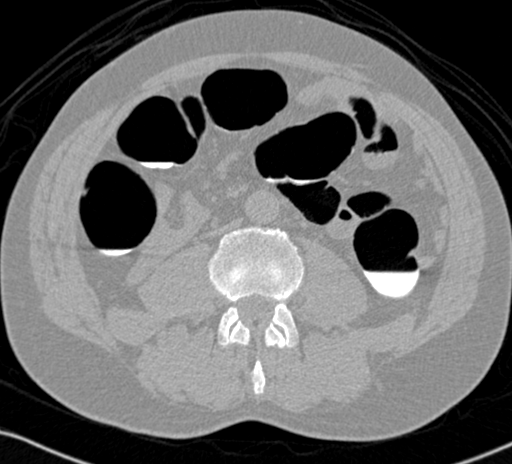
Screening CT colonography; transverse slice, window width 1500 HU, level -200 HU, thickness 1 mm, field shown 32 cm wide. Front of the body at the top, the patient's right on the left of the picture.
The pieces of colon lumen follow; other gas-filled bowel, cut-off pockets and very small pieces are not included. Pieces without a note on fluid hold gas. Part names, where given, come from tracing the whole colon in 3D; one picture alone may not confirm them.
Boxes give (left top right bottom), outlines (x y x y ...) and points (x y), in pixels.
Patient supine: fluid settles along the back wall.
The slice lies about 2 cm above the iliac crests. The open lumen of the colon shows in 6 places.
Colon, on the patient's right, at (80 161 155 255): 4.5 cm wide, fluid fills about 5%, contrast-tagged, about 620 HU, up to 5 mm deep, fluid at (98 248 131 255). Colon, on the patient's right, at (117 97 196 167): 3.9 cm wide, about 5% fluid, tagged bright, near 900 HU, up to 4 mm deep, fluid at (140 161 175 167). Colon, on the patient's right, at outline (188 97 197 100 203 116 204 127 198 137 190 121 190 118 182 106 182 102): 1.0 cm wide. Colon, near the midline, at (201 69 286 129): 3.7 cm wide. Colon, on the patient's left, at (255 112 355 183): 3.4 cm wide, a little fluid, tagged (360 HU), up to 4 mm deep, fluid at (267 177 281 182) and (294 179 306 183). Colon, on the patient's left, at (354 209 417 297): 3.3 cm wide, fluid fills about 25%, tagged (790 HU), up to 18 mm deep, fluid at (365 269 417 297).
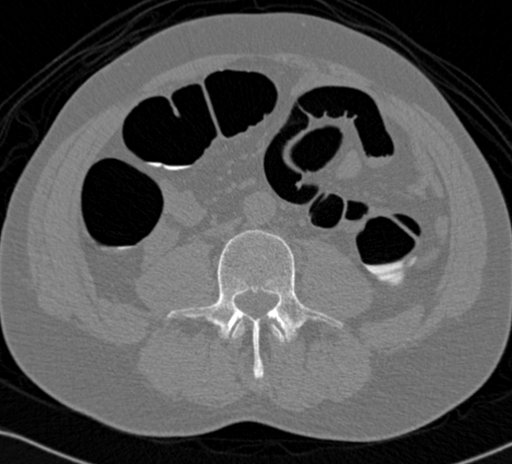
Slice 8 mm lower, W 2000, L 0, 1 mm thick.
6 separate pieces of colon lumen.
Colon, on the patient's right, at (82 159 162 250): 4.8 cm wide, a little fluid, up to 4 mm deep, fluid at (102 244 132 250). Colon, on the patient's right, at (123 85 215 169): 3.4 cm wide, under 5% fluid, contrast-tagged, about 760 HU, up to 6 mm deep, fluid at (148 161 185 169). Colon, near the midline, at (205 70 276 136): 3.4 cm wide. Colon, on the patient's left, at (292 127 341 170): 2.1 cm wide. Colon, on the patient's left, at (357 217 413 284): 2.9 cm wide, 25% of it is fluid, contrast-tagged, about 570 HU, up to 17 mm deep, fluid at (365 257 406 284). Colon, on the patient's left, at (396 215 419 234): 0.5 cm wide.
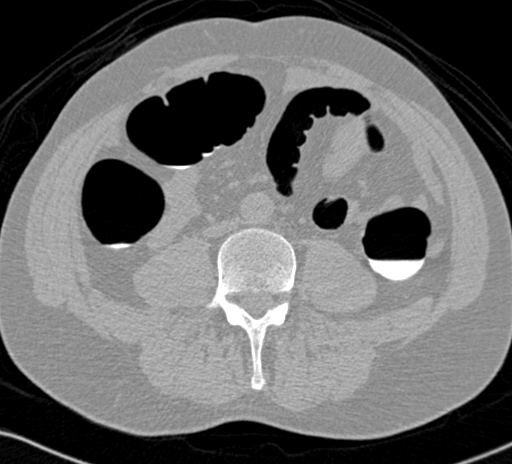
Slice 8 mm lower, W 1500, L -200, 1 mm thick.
The open lumen of the colon shows in 3 places.
Colon, on the patient's right, at (82 159 163 248): 4.7 cm wide, under 5% fluid, tagged bright, near 480 HU, up to 4 mm deep, fluid at (105 242 130 248). Colon, on the patient's right, at outline (220 72 249 77 263 91 260 111 238 139 202 151 201 158 184 169 165 167 131 141 127 121 140 103 159 97 167 107 170 104 166 95 173 88 200 78 206 84 211 74): 4.0 cm wide, under 5% fluid, tagged (460 HU), up to 3 mm deep, fluid at (167 165 189 169). Colon, on the patient's left, at (363 208 429 279): 3.8 cm wide, 25% of it is fluid, tagged bright, near 780 HU, up to 14 mm deep, fluid at (369 258 422 279).